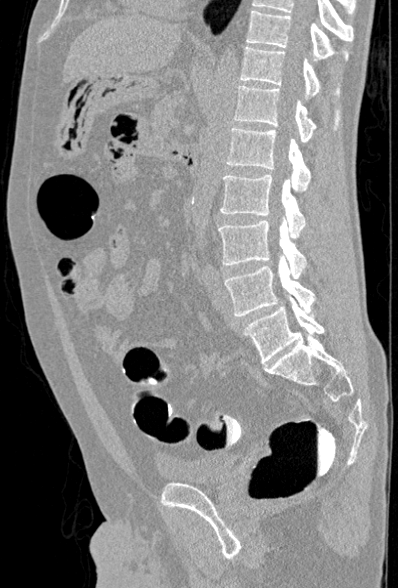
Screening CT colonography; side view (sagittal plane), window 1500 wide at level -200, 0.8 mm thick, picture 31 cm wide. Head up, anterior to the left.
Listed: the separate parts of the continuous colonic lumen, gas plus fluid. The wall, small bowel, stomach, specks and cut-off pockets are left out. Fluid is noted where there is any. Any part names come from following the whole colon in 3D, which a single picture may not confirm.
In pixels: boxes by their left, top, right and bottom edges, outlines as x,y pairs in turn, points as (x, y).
Patient supine (lying on the back): fluid settles along the posterior wall.
The plane lies in the midline. The open lumen of the colon shows in 5 places.
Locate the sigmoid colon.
(l=123, t=347, r=164, b=380), 2.3 cm wide, gas-filled; some tagged residue lies along the wall; outline (145,395,160,398,166,404,166,426,174,418,179,418,185,422,187,434,183,438,177,442,165,442,140,428,134,412,136,405), 2.6 cm wide, gas, with bright residue at its wall; outline (226,415,234,419,239,424,240,434,238,438,235,442,229,445,224,444,223,447,220,448,215,447,214,449,205,449,197,441,198,429,204,425,210,431,218,434,223,428,225,423,224,416), 1.4 cm wide, about 40% fluid, tagged bright, near 690 HU, up to 13 mm deep, fluid at (l=224, t=415, r=240, b=444).
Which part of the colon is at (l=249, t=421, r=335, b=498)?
Rectum near the sigmoid colon, 4.5 cm wide, fluid fills about 15%, tagged (1520 HU), up to 16 mm deep, fluid at (l=315, t=425, r=335, b=476).
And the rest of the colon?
Transverse colon, (l=37, t=174, r=98, b=239), 4.3 cm wide.